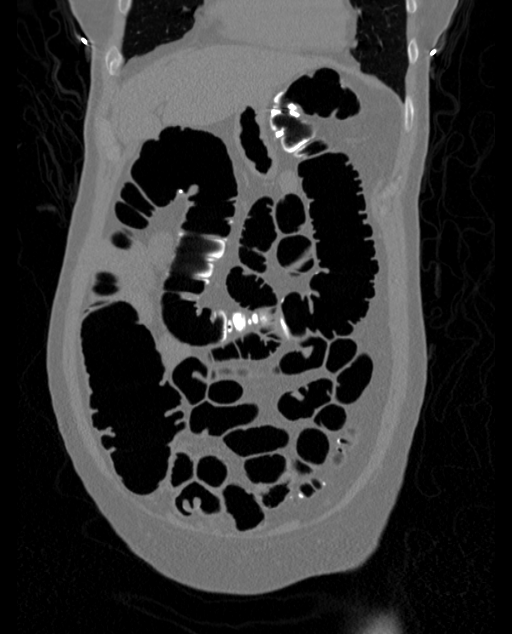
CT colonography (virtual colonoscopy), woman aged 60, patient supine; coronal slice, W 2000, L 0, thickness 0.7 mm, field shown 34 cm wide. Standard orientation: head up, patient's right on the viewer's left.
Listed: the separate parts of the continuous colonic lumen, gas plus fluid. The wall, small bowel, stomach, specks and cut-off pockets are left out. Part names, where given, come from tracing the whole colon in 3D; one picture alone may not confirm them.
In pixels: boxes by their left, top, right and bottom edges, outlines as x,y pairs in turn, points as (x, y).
Colon lumen: 7 pieces.
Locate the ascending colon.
On the patient's right, (l=95, t=274, r=115, b=294), 0.9 cm wide, no fluid; on the patient's right, (l=114, t=234, r=128, b=246), 0.7 cm wide, gas only; on the patient's right, outline (126,183,132,184,141,197,152,206,153,209,149,210,149,216,138,209,134,210,147,222,144,227,139,228,130,226,129,224,122,222,117,216,117,202,121,202,128,206,131,205,127,203,121,195), 1.1 cm wide, filled with gas.
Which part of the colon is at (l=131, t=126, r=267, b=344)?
Transverse colon running into the hepatic flexure, 3.7 cm wide, 5% of it is fluid, tagged bright, near 850 HU, fluid at (l=214, t=312, r=267, b=337).
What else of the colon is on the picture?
Cecum near the ascending colon, on the patient's right, outline (118,302,130,305,136,313,134,323,143,325,152,337,163,367,158,384,163,387,167,382,180,396,179,404,167,409,163,416,181,412,182,416,173,424,183,423,183,427,165,445,169,455,163,477,156,488,145,494,126,486,111,455,116,447,105,448,102,443,102,436,115,437,113,428,94,426,92,416,99,411,91,406,93,390,82,346,81,330,87,316), 4.7 cm wide, no fluid.
Left colic (splenic) flexure running into the transverse colon, on the patient's left, outline (324,68,338,75,342,90,347,88,353,93,358,104,357,112,338,118,339,108,335,107,323,117,317,112,306,113,295,102,296,120,308,122,314,128,310,140,325,147,305,155,287,152,282,139,276,137,272,129,271,110,278,104,275,96,287,91,302,76,311,79,317,70), 2.5 cm wide, gas, with bright residue at its wall.
Transverse colon, on the patient's left, outline (327,153,345,155,344,165,357,172,353,180,361,189,355,194,364,201,357,214,366,215,361,223,371,234,363,240,373,241,369,258,377,265,368,280,373,295,363,298,368,302,363,317,355,323,347,319,351,331,341,335,332,329,330,338,308,326,293,334,282,308,285,298,297,293,313,314,311,296,320,293,310,282,330,272,319,264,320,240,310,216,315,200,304,191,298,171,301,162), 3.1 cm wide, no fluid.